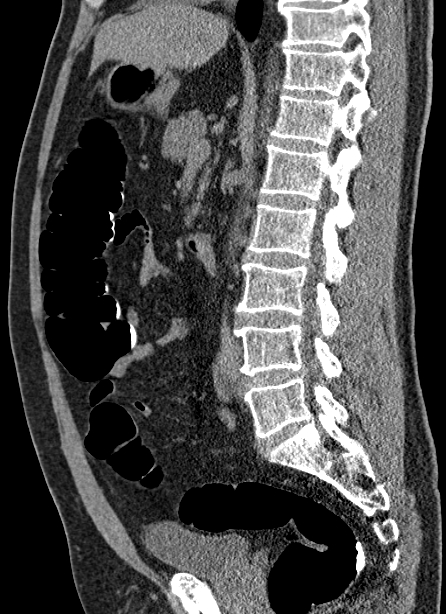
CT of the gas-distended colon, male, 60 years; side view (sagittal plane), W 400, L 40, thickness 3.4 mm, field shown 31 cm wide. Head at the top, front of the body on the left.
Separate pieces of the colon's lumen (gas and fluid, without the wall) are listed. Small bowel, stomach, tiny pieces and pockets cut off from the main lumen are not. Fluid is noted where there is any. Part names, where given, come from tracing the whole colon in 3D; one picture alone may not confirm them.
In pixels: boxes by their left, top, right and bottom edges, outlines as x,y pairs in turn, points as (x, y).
Position: supine (lying on the back), as the fluid layers on the back side.
The plane lies in the midline. Colon lumen: 5 pieces.
Transverse colon at outline (93,123,107,126,122,160,119,204,105,209,111,235,99,240,103,248,89,258,103,264,103,277,92,281,105,288,94,297,107,296,119,312,96,322,105,334,116,322,131,326,134,343,105,373,87,380,72,373,48,338,49,319,63,322,73,315,47,311,46,295,56,289,44,286,43,274,62,270,42,263,40,245,44,232,56,234,48,228,51,216,65,214,51,208,51,198,59,175,70,172,71,155,80,149,97,152,82,140): 3.6 cm wide, under 5% fluid, tagged bright, near 730 HU, up to 5 mm deep, fluid at (l=128, t=326, r=134, b=348). Sigmoid colon at outline (102,404,120,407,129,417,134,432,109,447,103,457,97,457,87,447,86,439,91,432,92,413,96,407): 2.6 cm wide. Sigmoid colon at outline (134,441,138,442,138,448,144,449,150,461,149,468,138,478,124,474,112,462,115,455,123,451): 2.0 cm wide. Sigmoid colon at (l=146, t=470, r=158, b=483): 0.7 cm wide. Rectum near the sigmoid colon at outline (244,483,283,491,319,505,350,531,352,541,359,543,363,564,335,597,316,602,313,594,302,613,279,613,274,606,271,574,292,545,322,554,333,549,327,542,306,536,293,515,282,524,269,527,229,525,220,530,198,527,192,517,188,522,180,515,185,497,194,490,199,494,205,486,215,484,230,487,234,496): 3.4 cm wide, a little fluid, contrast-tagged, about 1210 HU, up to 8 mm deep, fluid at (l=353, t=542, r=363, b=572).